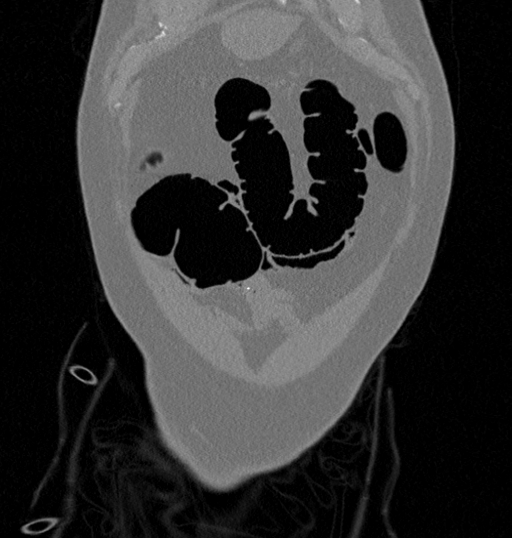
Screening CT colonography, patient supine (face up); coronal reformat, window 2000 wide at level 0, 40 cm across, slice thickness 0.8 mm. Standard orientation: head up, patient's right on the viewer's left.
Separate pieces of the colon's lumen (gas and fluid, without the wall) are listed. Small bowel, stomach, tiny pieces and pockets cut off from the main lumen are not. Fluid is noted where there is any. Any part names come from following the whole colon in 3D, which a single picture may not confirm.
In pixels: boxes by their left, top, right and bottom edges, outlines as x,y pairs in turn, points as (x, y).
The open lumen of the colon shows in 4 places.
| Part | Side | Place | Width |
| --- | --- | --- | --- |
| cecum near the ascending colon | on the patient's right | (l=132, t=174, r=261, b=287) | 5.5 cm |
| transverse colon | on the patient's left | outline (237,78,269,96,269,107,252,110,247,120,267,119,272,127,266,132,277,131,285,144,292,200,284,220,298,200,317,216,313,203,319,200,310,188,326,182,311,174,309,157,321,154,310,152,304,141,305,119,321,113,305,114,301,94,323,80,352,106,354,128,344,131,355,137,365,158,363,168,352,169,364,174,366,188,356,195,361,209,332,245,285,254,261,243,245,208,241,183,246,179,235,167,240,161,232,158,237,149,232,144,246,130,225,139,216,126,216,95) | 3.9 cm |
| descending colon | on the patient's left | (l=358, t=129, r=372, b=153) | 0.7 cm |
| descending colon | on the patient's left | (l=374, t=113, r=406, b=171) | 2.4 cm |